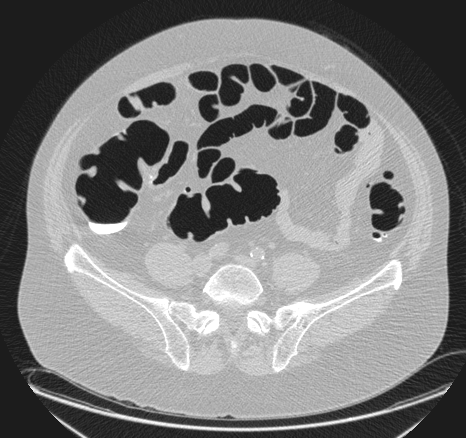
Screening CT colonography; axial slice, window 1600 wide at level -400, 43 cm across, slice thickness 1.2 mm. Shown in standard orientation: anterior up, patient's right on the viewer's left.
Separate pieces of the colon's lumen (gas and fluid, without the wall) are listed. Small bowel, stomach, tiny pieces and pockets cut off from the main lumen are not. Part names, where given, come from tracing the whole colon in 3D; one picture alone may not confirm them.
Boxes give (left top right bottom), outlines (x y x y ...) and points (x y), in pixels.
Patient supine (face up): fluid settles along the posterior wall.
The slice lies about 4 cm below the iliac crests. The open lumen of the colon shows in 3 places.
| Part | Side | Place | Width | Content |
| --- | --- | --- | --- | --- |
| stretch from the ascending colon to the cecum | on the patient's right | outline (137 121 151 122 167 134 165 150 152 164 137 157 139 188 120 178 114 180 123 192 135 194 136 201 128 208 121 228 109 233 96 232 83 209 87 200 77 193 76 183 82 174 94 177 98 168 95 164 83 168 82 159 98 155 100 148 113 137 125 141 122 134 127 135 127 129) | 3.9 cm | 5% of it is fluid, tagged (1110 HU), up to 16 mm deep, fluid at (90 217 126 233) |
| sigmoid colon | across the midline | outline (244 169 267 175 275 181 279 201 269 214 262 214 255 220 245 215 244 222 236 224 227 217 225 227 202 240 196 240 189 230 186 237 174 232 169 219 182 194 187 198 200 194 200 206 208 219 211 203 206 191 212 186 226 184 240 193 242 187 234 176) | 3.3 cm | filled with gas |
| sigmoid colon near the descending colon | on the patient's left | (370 183 404 230) | 2.2 cm | gas-filled, no fluid |